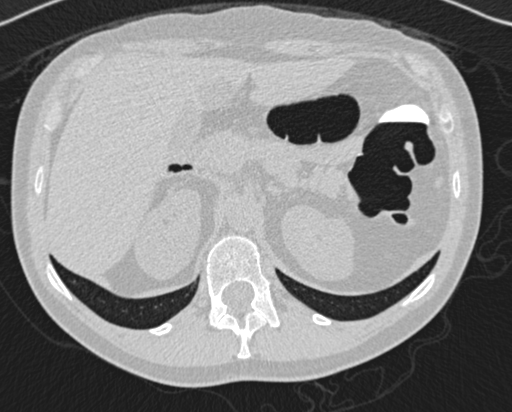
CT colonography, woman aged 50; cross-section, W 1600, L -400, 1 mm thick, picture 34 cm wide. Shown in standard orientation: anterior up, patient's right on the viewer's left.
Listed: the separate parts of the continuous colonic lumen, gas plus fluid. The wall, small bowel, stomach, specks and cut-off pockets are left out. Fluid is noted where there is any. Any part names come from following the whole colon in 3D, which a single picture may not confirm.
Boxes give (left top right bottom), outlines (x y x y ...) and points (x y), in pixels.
The fluid lies against the front wall of the bowel, so the patient is prone (face down).
Height: about 12 cm above the iliac crests. The open lumen of the colon shows in 2 places.
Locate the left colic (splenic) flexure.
On the patient's left, outline (404 105 420 107 426 114 425 133 433 156 430 161 419 163 413 142 405 140 402 147 413 166 402 171 394 164 391 169 410 181 408 205 405 209 381 208 370 216 360 209 362 199 348 174 357 157 364 154 365 139 380 124 383 114), 2.8 cm wide, fluid fills about 10%, tagged (980 HU), up to 13 mm deep, fluid at (379 105 428 124).
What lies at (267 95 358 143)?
Transverse colon, 2.8 cm wide.